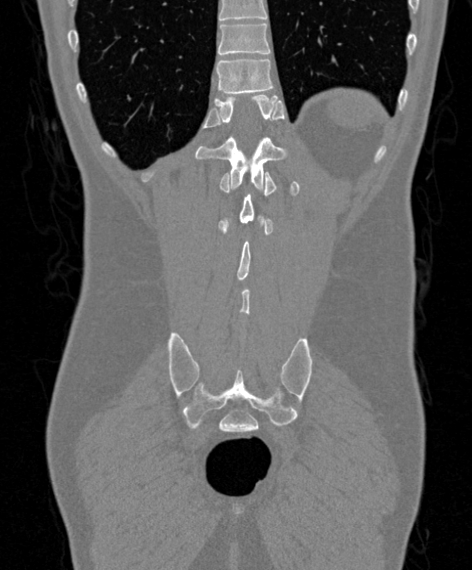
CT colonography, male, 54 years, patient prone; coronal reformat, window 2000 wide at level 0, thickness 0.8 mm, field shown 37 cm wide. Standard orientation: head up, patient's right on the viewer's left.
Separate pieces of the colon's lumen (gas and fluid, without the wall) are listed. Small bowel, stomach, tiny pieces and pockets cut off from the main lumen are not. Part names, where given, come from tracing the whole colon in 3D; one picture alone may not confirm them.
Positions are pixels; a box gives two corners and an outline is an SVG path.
Colon lumen: one piece.
1. Colonic loop, near the midline: x1=206 y1=437 x2=270 y2=495; 4.2 cm wide; filled with gas.